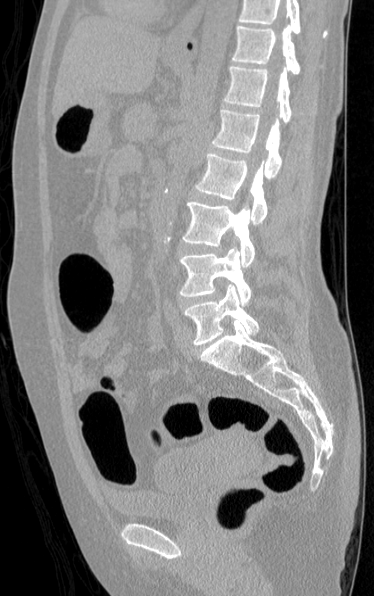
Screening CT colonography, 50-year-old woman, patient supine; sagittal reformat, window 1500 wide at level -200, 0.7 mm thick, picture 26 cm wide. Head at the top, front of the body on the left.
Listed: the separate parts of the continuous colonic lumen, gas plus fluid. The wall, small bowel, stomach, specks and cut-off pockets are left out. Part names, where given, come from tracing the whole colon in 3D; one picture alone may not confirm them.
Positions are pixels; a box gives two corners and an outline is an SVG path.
The plane lies 1 cm left of the midline. Colon lumen: 6 pieces.
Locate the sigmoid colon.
Outline M95 392H105L117 405L126 447L134 464L135 477L130 484L108 479L101 473L84 437V422L79 412Z, 2.9 cm wide, no fluid; x1=164 y1=404 x2=201 y2=438, 2.2 cm wide, no fluid.
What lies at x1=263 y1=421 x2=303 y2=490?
Rectum near the sigmoid colon, 1.7 cm wide, no fluid.
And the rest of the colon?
Transverse colon, x1=59 y1=255 x2=112 y2=331, 3.7 cm wide, gas only.
Upper rectum or lowest sigmoid colon, x1=209 y1=397 x2=267 y2=430, 2.0 cm wide, gas-filled, no fluid.
Rectum, outline M251 489L261 492L262 497L244 508L243 517L238 526L237 524L236 527L225 526L222 521H220L218 515L219 507L223 499L235 492L237 494L240 490L245 491Z, 1.8 cm wide, no fluid.